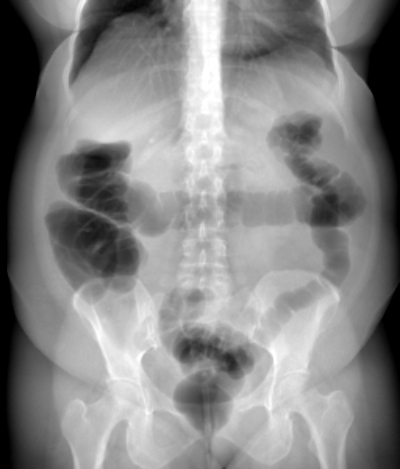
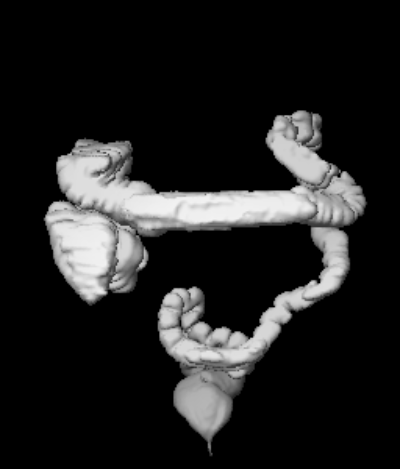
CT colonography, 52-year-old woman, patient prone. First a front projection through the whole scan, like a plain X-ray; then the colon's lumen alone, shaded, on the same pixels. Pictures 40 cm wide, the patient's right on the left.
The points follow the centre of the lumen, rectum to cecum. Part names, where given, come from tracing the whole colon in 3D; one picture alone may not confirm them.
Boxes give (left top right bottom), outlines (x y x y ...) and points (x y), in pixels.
Rectum: (210 452) to (197 415) to (184 395) to (199 390).
Upper rectum or lowest sigmoid colon: (199 390) to (228 372) to (196 366).
Sigmoid colon: (196 366) to (201 353) to (190 343) to (216 348) to (231 361) to (243 369) to (240 343) to (205 338) to (190 314) to (177 300) to (167 334) to (195 354) to (234 356) to (264 337) to (270 321).
Sigmoid-descending junction: (270 321) to (299 298) to (329 284) to (339 270).
Descending colon: (339 270) to (337 242) to (324 222) to (322 186) to (297 164) to (299 145).
Splenic flexure: (299 145) to (299 129) to (279 136).
Transverse colon: (279 136) to (299 166) to (326 179) to (349 204) to (323 212) to (290 207) to (251 210) to (213 206) to (174 208) to (141 210) to (107 198) to (76 178) to (87 163).
Hepatic flexure: (87 163) to (108 152) to (107 166).
Ascending colon: (107 166) to (100 202) to (114 238) to (124 266) to (110 255).
Cecum-ascending junction: (110 255) to (82 233).
Cecum: (82 233) to (75 262).
Length along the centre, lowest rectum to cecum: 186 cm. Lumen volume: 1,300 mL gas, 140 mL fluid. Most fluid lies in the transverse colon (80 mL). Widest in the cecum-ascending junction, 3.8 cm. The splenic flexure is 14 cm and the hepatic flexure 12 cm above the iliac crests.